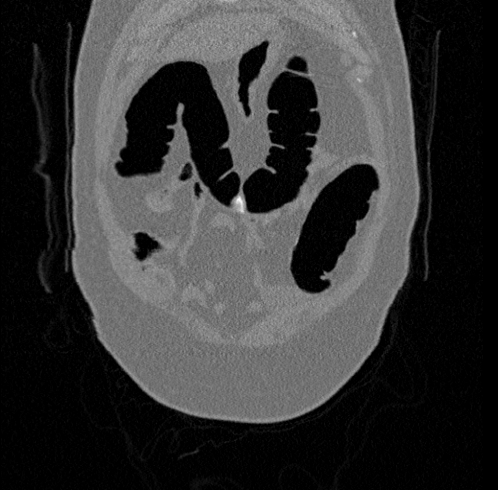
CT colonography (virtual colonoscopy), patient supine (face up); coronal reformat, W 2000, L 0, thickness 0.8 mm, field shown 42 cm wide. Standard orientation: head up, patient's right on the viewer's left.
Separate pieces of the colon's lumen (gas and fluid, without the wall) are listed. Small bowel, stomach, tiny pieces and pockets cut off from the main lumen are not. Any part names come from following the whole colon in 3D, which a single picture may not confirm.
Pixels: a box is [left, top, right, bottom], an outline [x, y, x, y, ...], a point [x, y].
The open lumen of the colon shows in 4 places.
Transverse colon, on the patient's right, at outline [179, 61, 205, 68, 221, 105, 228, 134, 218, 148, 228, 150, 232, 165, 216, 180, 233, 172, 239, 178, 238, 190, 228, 204, 213, 195, 199, 174, 183, 125, 185, 105, 179, 101, 175, 122, 165, 126, 173, 134, 165, 143, 168, 148, 160, 158, 159, 170, 122, 175, 116, 167, 123, 161, 121, 151, 127, 147, 129, 129, 125, 116, 134, 96, 161, 68]: 3.6 cm wide, gas, with bright residue at its wall. Transverse colon, on the patient's left, at outline [283, 72, 312, 83, 316, 106, 308, 110, 318, 113, 319, 124, 314, 132, 304, 132, 315, 140, 305, 148, 310, 152, 310, 160, 295, 197, 267, 211, 253, 212, 247, 207, 244, 183, 259, 169, 275, 174, 277, 171, 266, 162, 269, 150, 286, 148, 271, 140, 273, 131, 268, 126, 268, 116, 278, 114, 279, 110, 267, 103, 273, 82]: 3.3 cm wide, gas, with bright residue at its wall. Transverse colon, on the patient's left, at [288, 57, 305, 71]: 1.0 cm wide, gas only. Sigmoid colon, on the patient's left, at outline [355, 165, 373, 169, 377, 188, 365, 201, 367, 211, 355, 221, 354, 233, 334, 266, 323, 269, 319, 275, 329, 284, 321, 291, 307, 291, 299, 287, 291, 270, 293, 251, 316, 198, 330, 182]: 4.0 cm wide, gas only.